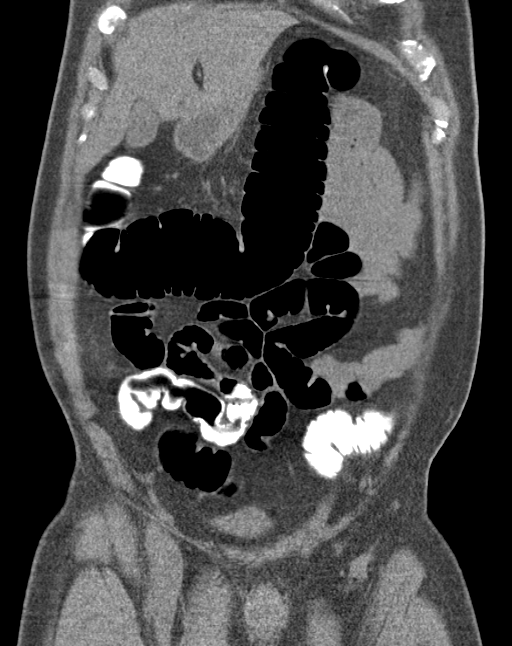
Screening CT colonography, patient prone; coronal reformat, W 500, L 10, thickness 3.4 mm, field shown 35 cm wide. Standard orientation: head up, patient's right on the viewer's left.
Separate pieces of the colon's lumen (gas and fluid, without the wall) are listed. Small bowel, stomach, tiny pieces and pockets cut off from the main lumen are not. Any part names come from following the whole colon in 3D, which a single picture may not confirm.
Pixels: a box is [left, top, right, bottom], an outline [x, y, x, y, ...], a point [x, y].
The open lumen of the colon shows in 4 places.
Transverse colon running into the hepatic flexure, on the patient's right, at outline [119, 158, 136, 160, 140, 169, 137, 184, 126, 187, 130, 201, 123, 217, 115, 226, 85, 228, 83, 225, 91, 187, 96, 181, 104, 179, 104, 172, 113, 160]: 2.8 cm wide, part gas, part fluid. Transverse colon near the splenic flexure, across the midline, at outline [313, 41, 350, 57, 357, 74, 349, 86, 337, 87, 328, 76, 330, 64, 320, 67, 326, 136, 313, 138, 324, 145, 324, 157, 315, 159, 324, 177, 322, 191, 313, 193, 319, 205, 297, 265, 275, 285, 241, 297, 222, 296, 219, 290, 207, 299, 196, 295, 197, 285, 189, 294, 182, 287, 176, 294, 169, 285, 157, 296, 142, 296, 137, 287, 132, 296, 98, 289, 85, 274, 86, 248, 94, 236, 117, 231, 116, 255, 122, 233, 128, 236, 135, 222, 155, 219, 161, 231, 161, 215, 172, 211, 188, 211, 192, 221, 197, 215, 199, 224, 203, 215, 224, 222, 237, 252, 246, 252, 245, 187, 252, 173, 263, 173, 253, 168, 256, 154, 273, 151, 257, 148, 257, 138, 266, 126, 277, 127, 260, 118, 265, 109, 274, 109, 267, 103, 272, 92, 292, 94, 275, 87, 276, 68, 297, 68, 286, 56, 295, 44]: 4.7 cm wide, gas-filled; some tagged residue lies along the wall. Sigmoid colon, on the patient's right, at outline [172, 434, 182, 439, 191, 439, 192, 454, 207, 449, 211, 455, 218, 452, 227, 455, 226, 472, 218, 486, 205, 488, 188, 485, 184, 479, 177, 478, 167, 467, 163, 444]: 2.3 cm wide, a trace of fluid. Sigmoid colon near the descending colon, on the patient's left, at outline [329, 412, 345, 413, 352, 420, 373, 414, 387, 426, 383, 431, 384, 438, 377, 447, 370, 446, 363, 450, 353, 448, 350, 451, 344, 447, 338, 454, 341, 458, 340, 467, 332, 474, 325, 474, 307, 458, 309, 452, 304, 447, 304, 439, 311, 422]: 2.7 cm wide, fluid-filled, almost no gas, tagged (620 HU).